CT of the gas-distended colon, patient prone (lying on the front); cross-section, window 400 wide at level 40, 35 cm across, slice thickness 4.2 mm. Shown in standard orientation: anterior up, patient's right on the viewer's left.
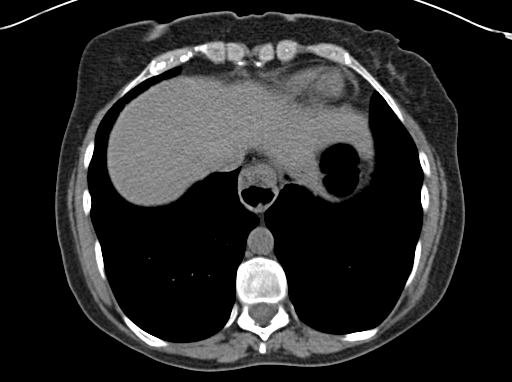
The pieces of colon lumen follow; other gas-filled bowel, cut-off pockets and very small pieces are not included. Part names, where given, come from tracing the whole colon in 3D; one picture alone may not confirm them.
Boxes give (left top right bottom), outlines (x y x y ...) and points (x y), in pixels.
The slice lies about 20 cm above the top of the iliac crests. 2 separate pieces of colon lumen.
1. Left colic (splenic) flexure, on the patient's left: (323 148 354 170); 1.4 cm wide; gas-filled, no fluid.
2. Left colic (splenic) flexure, on the patient's left: (326 170 355 192); 1.3 cm wide; filled with gas.
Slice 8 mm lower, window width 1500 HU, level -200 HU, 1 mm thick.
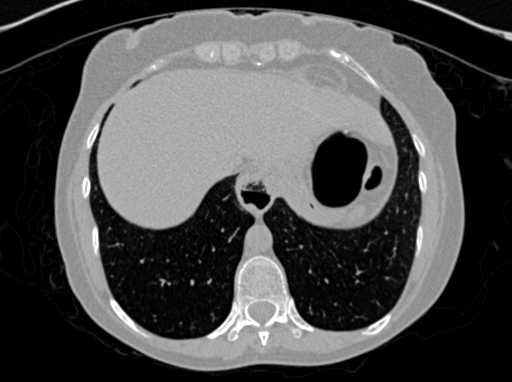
The open lumen of the colon shows in 2 places.
1. Left colic (splenic) flexure, on the patient's left: (312 133 366 206); 3.5 cm wide; gas-filled, no fluid.
2. Left colic (splenic) flexure, on the patient's left: (365 167 381 188); 0.7 cm wide; gas only.
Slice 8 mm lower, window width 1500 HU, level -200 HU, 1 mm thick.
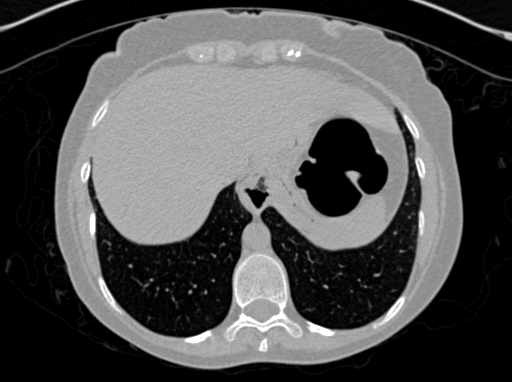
The open lumen of the colon shows in one place.
1. Left colic (splenic) flexure, on the patient's left: outline (336 119 352 120 365 130 387 171 380 189 368 193 358 182 362 174 354 169 345 170 344 175 360 197 349 211 327 215 312 204 296 177 302 174 299 169 305 161 317 162 309 154 312 143 322 126); 3.5 cm wide; gas only.